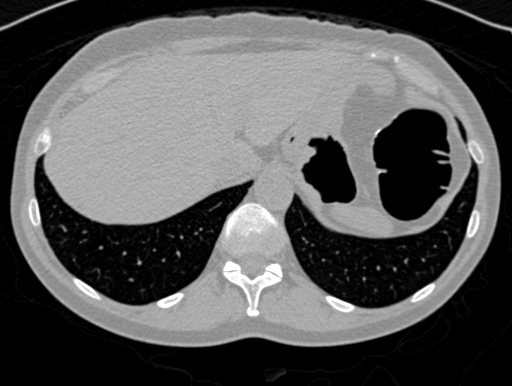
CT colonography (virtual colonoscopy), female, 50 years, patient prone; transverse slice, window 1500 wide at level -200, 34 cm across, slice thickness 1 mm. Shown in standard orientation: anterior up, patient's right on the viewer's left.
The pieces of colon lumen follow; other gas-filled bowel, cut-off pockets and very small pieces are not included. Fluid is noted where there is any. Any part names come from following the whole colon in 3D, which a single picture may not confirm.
Pixels: a box is [left, top, right, bottom], an outline [x, y, x, y, ...], a point [x, y].
Level: about 17 cm above the iliac crests. Colon lumen: one piece.
1. Splenic flexure, on the patient's left: [374, 110, 450, 219]; 3.7 cm wide.